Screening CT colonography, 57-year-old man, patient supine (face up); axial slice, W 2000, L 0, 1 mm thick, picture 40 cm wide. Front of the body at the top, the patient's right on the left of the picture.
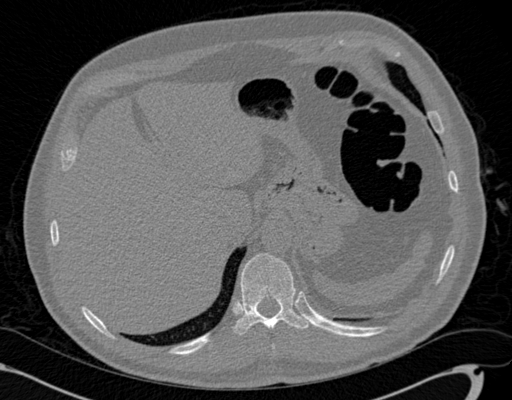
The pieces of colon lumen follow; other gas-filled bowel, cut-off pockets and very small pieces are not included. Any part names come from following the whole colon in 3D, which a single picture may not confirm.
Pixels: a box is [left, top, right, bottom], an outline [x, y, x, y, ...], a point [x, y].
Height: about 19 cm above the iliac crests. The open lumen of the colon shows in 4 places.
1. Colonic loop, on the patient's left: [315, 67, 336, 88]; 1.3 cm wide; gas only.
2. Colonic loop, on the patient's left: [330, 71, 356, 97]; 1.6 cm wide; no fluid.
3. Colonic loop, on the patient's left: [341, 103, 420, 211]; 3.0 cm wide; filled with gas.
4. Colonic loop, on the patient's left: [353, 92, 371, 105]; 0.9 cm wide; no fluid.
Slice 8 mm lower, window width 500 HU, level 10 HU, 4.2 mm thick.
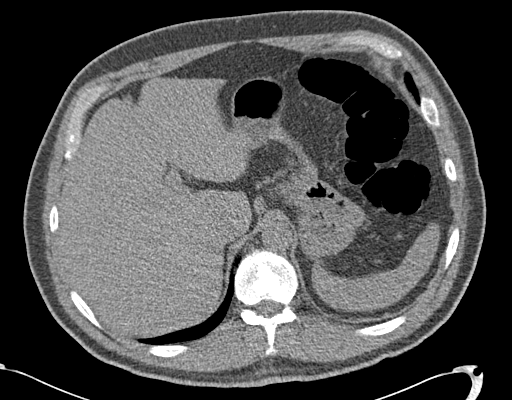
2 separate pieces of colon lumen.
1. Colonic loop, on the patient's left: outline [313, 60, 337, 61, 362, 70, 406, 109, 406, 116, 396, 117, 407, 124, 404, 136, 391, 137, 399, 142, 399, 148, 384, 160, 370, 161, 374, 170, 357, 182, 348, 176, 347, 164, 369, 162, 348, 156, 347, 142, 351, 136, 347, 126, 351, 119, 365, 120, 373, 108, 356, 113, 345, 110, 344, 105, 359, 92, 361, 85, 341, 101, 306, 86, 300, 72]; 3.2 cm wide; gas only.
2. Colonic loop, on the patient's left: outline [403, 162, 411, 162, 415, 165, 411, 174, 413, 181, 417, 178, 420, 168, 424, 168, 428, 173, 426, 193, 420, 197, 418, 206, 408, 212, 404, 210, 403, 204, 400, 204, 396, 211, 389, 210, 383, 198, 374, 202, 364, 190, 364, 186, 378, 172, 380, 171, 376, 177, 377, 181, 390, 170, 397, 171]; 2.7 cm wide; gas-filled, no fluid.
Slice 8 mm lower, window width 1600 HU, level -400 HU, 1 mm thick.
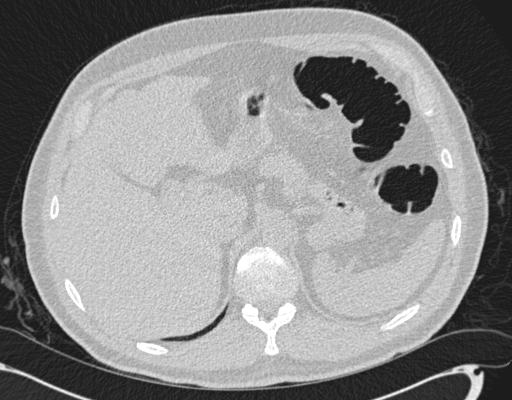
The open lumen of the colon shows in 2 places.
1. Colonic loop, on the patient's left: outline [312, 57, 351, 57, 353, 64, 361, 60, 376, 72, 375, 80, 381, 77, 384, 84, 388, 82, 396, 88, 393, 94, 400, 98, 394, 103, 404, 101, 409, 118, 406, 123, 398, 123, 403, 132, 383, 156, 368, 161, 355, 154, 354, 148, 370, 146, 353, 141, 352, 137, 353, 130, 364, 122, 363, 117, 351, 121, 342, 111, 345, 104, 339, 104, 328, 92, 319, 95, 328, 103, 322, 108, 302, 93, 295, 69, 300, 63, 299, 73]; 3.3 cm wide; gas-filled, no fluid.
2. Colonic loop, on the patient's left: [379, 164, 437, 212]; 2.6 cm wide; gas-filled, no fluid.